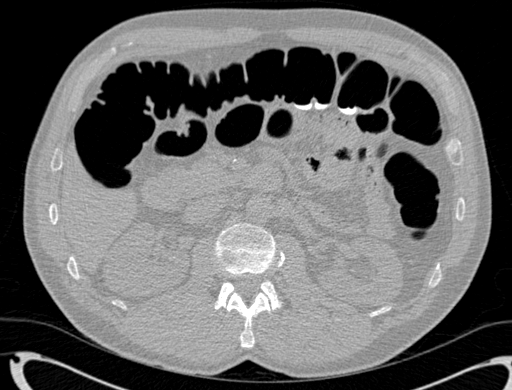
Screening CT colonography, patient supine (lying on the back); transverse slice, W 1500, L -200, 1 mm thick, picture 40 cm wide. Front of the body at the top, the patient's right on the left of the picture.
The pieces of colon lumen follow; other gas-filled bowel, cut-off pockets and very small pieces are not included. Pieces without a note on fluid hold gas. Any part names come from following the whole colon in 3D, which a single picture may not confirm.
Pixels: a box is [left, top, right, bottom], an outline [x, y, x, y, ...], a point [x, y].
Level: about 9 cm above the iliac crests. 5 separate pieces of colon lumen.
1. Transverse colon running into the hepatic flexure, across the midline: outline [298, 47, 317, 49, 332, 60, 335, 78, 326, 107, 300, 109, 283, 93, 271, 100, 245, 93, 222, 100, 216, 109, 207, 106, 204, 116, 181, 102, 173, 116, 168, 107, 159, 118, 147, 94, 149, 109, 142, 113, 154, 127, 122, 168, 129, 180, 110, 187, 84, 165, 76, 124, 94, 101, 106, 104, 98, 97, 103, 82, 122, 65, 134, 64, 141, 74, 140, 63, 154, 68, 163, 62, 168, 75, 178, 64, 191, 87, 194, 78, 205, 89, 212, 74, 218, 84, 221, 70, 233, 64, 241, 66, 246, 84, 247, 61, 263, 51, 281, 51, 285, 67, 289, 51]; 5.0 cm wide; a little fluid, contrast-tagged, about 620 HU, fluid at [291, 96, 327, 109].
2. Transverse colon, on the patient's left: [338, 53, 355, 73]; 1.1 cm wide.
3. Transverse colon, on the patient's left: [338, 61, 387, 114]; 3.1 cm wide; 5% of it is fluid, tagged bright, near 880 HU, up to 8 mm deep, fluid at [340, 105, 358, 114].
4. Descending colon, on the patient's left: [384, 153, 438, 227]; 3.3 cm wide.
5. Transverse colon, on the patient's left: [390, 81, 440, 144]; 3.3 cm wide.